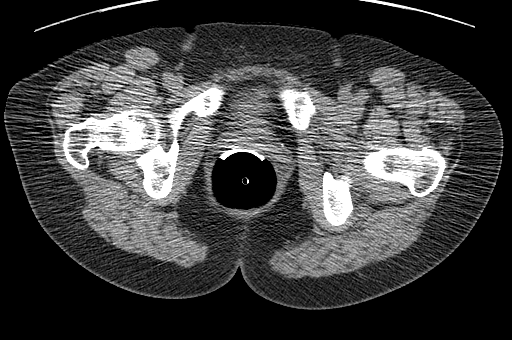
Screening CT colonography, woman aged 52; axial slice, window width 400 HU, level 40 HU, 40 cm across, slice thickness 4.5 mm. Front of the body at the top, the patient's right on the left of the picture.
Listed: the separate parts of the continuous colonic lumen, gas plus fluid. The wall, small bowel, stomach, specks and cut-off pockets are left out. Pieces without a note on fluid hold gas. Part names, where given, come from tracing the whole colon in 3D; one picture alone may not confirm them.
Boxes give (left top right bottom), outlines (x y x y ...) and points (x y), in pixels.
The fluid lies against the front wall of the bowel, so the patient is prone (lying on the front).
Height: about 16 cm below the iliac crests. One piece of colon lumen.
1. Rectum, near the midline: (214 148 274 204); 3.9 cm wide; fluid fills about 5%, contrast-tagged, about 810 HU, fluid at (220 148 256 161).